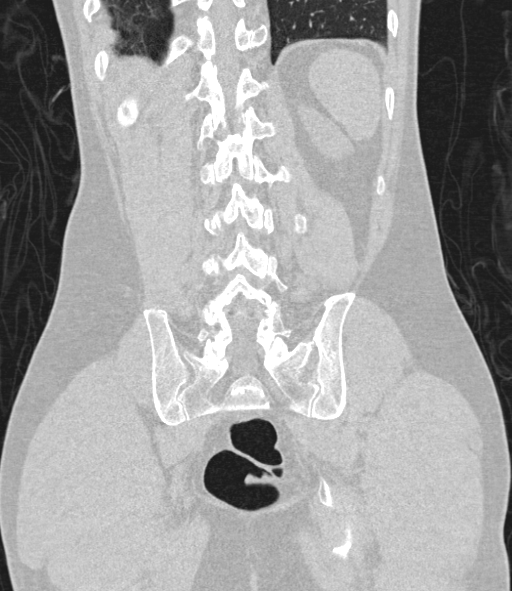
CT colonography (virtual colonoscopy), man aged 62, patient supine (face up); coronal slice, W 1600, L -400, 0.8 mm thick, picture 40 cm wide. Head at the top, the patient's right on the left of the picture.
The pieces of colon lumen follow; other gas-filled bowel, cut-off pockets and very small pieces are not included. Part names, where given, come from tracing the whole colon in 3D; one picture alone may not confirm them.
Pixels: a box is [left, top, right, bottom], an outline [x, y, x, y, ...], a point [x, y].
2 separate pieces of colon lumen.
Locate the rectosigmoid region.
Near the midline, [231, 419, 281, 464], 2.8 cm wide, gas-filled, no fluid.
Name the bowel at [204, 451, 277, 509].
Rectum, 3.1 cm wide, filled with gas.